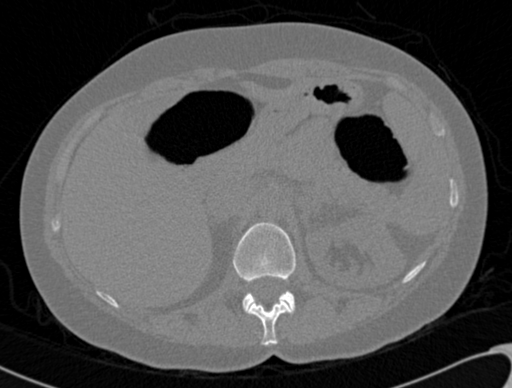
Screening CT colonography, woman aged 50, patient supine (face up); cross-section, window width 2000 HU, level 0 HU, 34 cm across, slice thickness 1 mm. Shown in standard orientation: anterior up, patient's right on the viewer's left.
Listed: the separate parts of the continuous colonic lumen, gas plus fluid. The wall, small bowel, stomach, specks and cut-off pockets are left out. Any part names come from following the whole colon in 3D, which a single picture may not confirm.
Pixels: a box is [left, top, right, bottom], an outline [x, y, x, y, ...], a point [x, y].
Height: about 13 cm above the top of the iliac crests. The open lumen of the colon shows in 2 places.
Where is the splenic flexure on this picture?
On the patient's left, [335, 115, 406, 180], 3.4 cm wide, no fluid.
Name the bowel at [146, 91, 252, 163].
Transverse colon running into the hepatic flexure, 4.2 cm wide, no fluid.